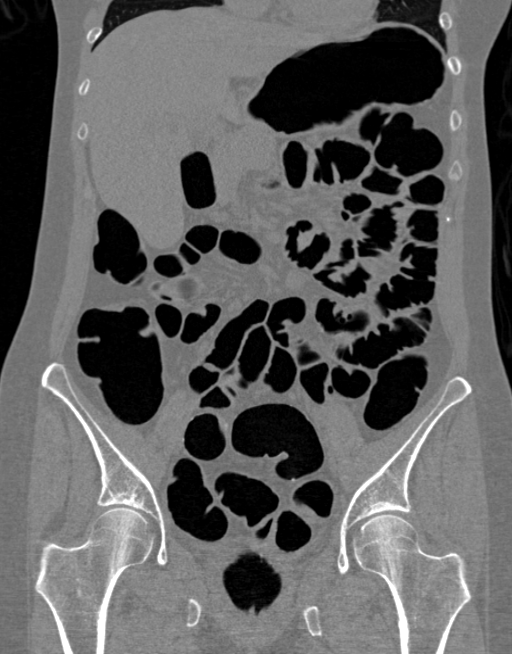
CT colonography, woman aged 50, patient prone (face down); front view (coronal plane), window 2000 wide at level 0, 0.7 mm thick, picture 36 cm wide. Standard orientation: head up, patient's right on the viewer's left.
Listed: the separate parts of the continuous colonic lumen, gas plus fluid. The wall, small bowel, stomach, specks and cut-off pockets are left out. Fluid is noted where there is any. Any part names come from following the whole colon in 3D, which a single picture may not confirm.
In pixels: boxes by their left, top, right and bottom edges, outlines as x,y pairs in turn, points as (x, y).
The open lumen of the colon shows in 12 places.
| Part | Side | Place | Width |
| --- | --- | --- | --- |
| cecum | on the patient's right | (l=78, t=307, r=162, b=423) | 4.4 cm |
| hepatic flexure | on the patient's right | (l=94, t=209, r=146, b=283) | 2.8 cm |
| sigmoid colon | on the patient's right | outline (183,458,198,466,202,486,211,497,203,514,217,507,224,515,226,528,219,538,199,538,181,528,173,518,168,503,168,487,178,479,174,469) | 2.7 cm |
| sigmoid colon | on the patient's right | (l=185, t=414, r=224, b=460) | 2.5 cm |
| sigmoid colon | near the midline | outline (226,473,243,475,247,479,263,483,277,497,275,509,249,526,245,514,237,514,228,505,222,503,225,491,223,489,218,491,215,485,217,479) | 2.6 cm |
| rectum | near the midline | (l=224, t=555, r=279, b=611) | 3.1 cm |
| sigmoid colon | near the midline | (l=232, t=404, r=322, b=478) | 3.4 cm |
| sigmoid colon | near the midline | (l=257, t=520, r=271, b=537) | 0.6 cm |
| sigmoid colon | on the patient's left | (l=276, t=512, r=310, b=551) | 2.1 cm |
| sigmoid colon | on the patient's left | (l=294, t=481, r=332, b=515) | 1.9 cm |
| descending colon running into the splenic flexure | on the patient's left | outline (374,109,378,110,379,115,388,114,382,126,389,124,395,115,404,113,411,117,413,130,423,129,436,136,442,149,439,161,432,167,408,175,401,173,395,163,389,167,381,165,376,159,375,150,382,140,382,134,379,132,372,142,362,137,360,132,363,119) | 3.0 cm |
| sigmoid colon near the descending colon | on the patient's left | (l=364, t=357, r=426, b=429) | 3.0 cm |